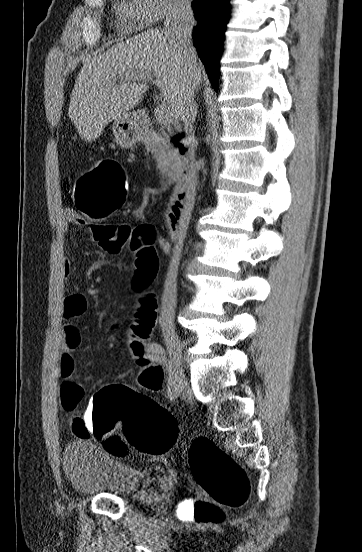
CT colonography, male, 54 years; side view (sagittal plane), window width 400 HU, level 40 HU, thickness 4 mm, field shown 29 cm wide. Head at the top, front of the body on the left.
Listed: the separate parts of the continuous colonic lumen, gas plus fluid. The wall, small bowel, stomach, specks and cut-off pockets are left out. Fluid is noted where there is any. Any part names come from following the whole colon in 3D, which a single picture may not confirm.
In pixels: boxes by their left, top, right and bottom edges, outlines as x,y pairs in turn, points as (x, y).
Patient prone: fluid settles along the anterior wall.
The plane lies 2 cm right of the midline. Colon lumen: 5 pieces.
1. Transverse colon: (l=72, t=161, r=124, b=215); 3.5 cm wide; almost all gas.
2. Sigmoid colon near the rectum: outline (109,386,124,386,146,397,174,419,176,434,165,450,152,453,139,449,124,431,122,416,99,437,88,428,85,414,89,400); 3.6 cm wide; 5% of it is fluid, tagged bright, near 1020 HU, up to 7 mm deep, fluid at (l=85, t=400, r=93, b=430).
3. Sigmoid colon: (l=105, t=439, r=122, b=453); 1.0 cm wide.
4. Rectum: (l=179, t=502, r=219, b=519); 1.2 cm wide; 40% of it is fluid, tagged bright, near 920 HU, up to 14 mm deep, fluid at (l=179, t=503, r=195, b=517).
5. Rectum: outline (199,440,210,443,244,474,248,489,239,504,233,505,216,499,197,481,191,466,190,453); 3.0 cm wide.